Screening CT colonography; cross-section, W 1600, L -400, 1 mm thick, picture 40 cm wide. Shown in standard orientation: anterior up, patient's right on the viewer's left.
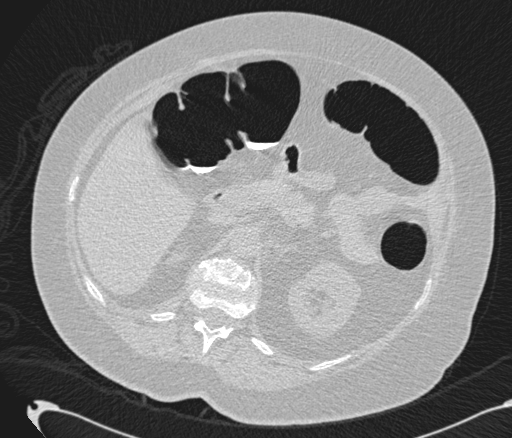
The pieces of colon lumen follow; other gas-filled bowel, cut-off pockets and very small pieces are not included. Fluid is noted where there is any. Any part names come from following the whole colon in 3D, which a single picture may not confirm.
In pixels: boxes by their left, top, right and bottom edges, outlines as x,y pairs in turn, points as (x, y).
The fluid lies against the back wall of the bowel, so the patient is supine (lying on the back).
The slice lies about 12 cm above the top of the iliac crests. The open lumen of the colon shows in 3 places.
| Part | Side | Place | Width | Content |
| --- | --- | --- | --- | --- |
| transverse colon running into the hepatic flexure | across the midline | (l=153, t=61, r=299, b=172) | 4.8 cm | under 5% fluid, tagged bright, near 1100 HU, up to 9 mm deep, fluid at (l=247, t=139, r=276, b=149) and (l=182, t=163, r=214, b=172) |
| transverse colon | on the patient's left | outline (349,81,366,81,371,87,376,84,417,114,437,152,437,171,430,182,413,182,394,171,365,137,366,124,354,132,327,117,326,96) | 4.4 cm | gas |
| descending colon | on the patient's left | (l=381, t=222, r=425, b=269) | 3.4 cm | gas |